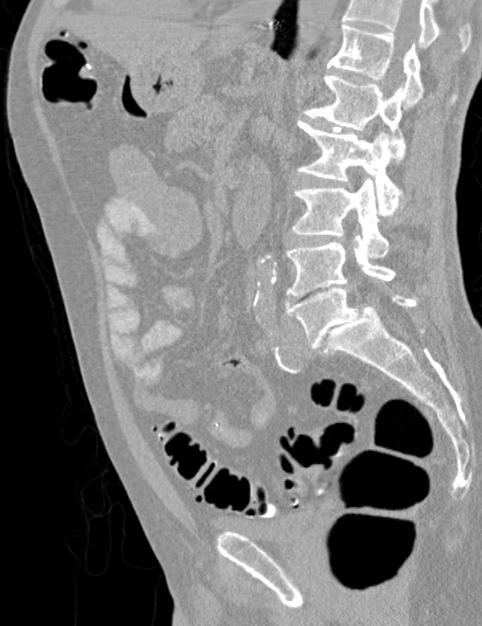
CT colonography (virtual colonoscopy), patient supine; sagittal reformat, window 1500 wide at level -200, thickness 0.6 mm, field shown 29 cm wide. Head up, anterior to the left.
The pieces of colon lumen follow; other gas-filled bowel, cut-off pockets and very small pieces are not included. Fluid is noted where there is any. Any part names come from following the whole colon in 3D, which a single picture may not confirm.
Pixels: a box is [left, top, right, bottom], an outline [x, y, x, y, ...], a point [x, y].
The plane lies 2 cm left of the midline. Colon lumen: 9 pieces.
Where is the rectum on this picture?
[328, 514, 414, 589], 4.2 cm wide; [340, 451, 428, 509], 3.2 cm wide.
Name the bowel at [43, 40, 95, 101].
Transverse colon, 2.0 cm wide.
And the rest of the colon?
Sigmoid colon, outline [179, 433, 186, 434, 189, 438, 187, 443, 188, 446, 198, 444, 198, 450, 204, 451, 205, 460, 190, 478, 185, 478, 181, 475, 178, 470, 178, 460, 171, 465, 174, 456, 169, 455, 165, 448, 166, 444], 1.4 cm wide.
Sigmoid colon, [205, 469, 248, 509], 1.9 cm wide.
Sigmoid colon, outline [336, 423, 349, 424, 353, 429, 352, 438, 350, 442, 339, 443, 335, 452, 328, 456, 330, 465, 326, 468, 324, 463, 316, 463, 315, 461, 307, 466, 302, 465, 282, 445, 281, 438, 285, 438, 289, 447, 292, 448, 300, 434, 302, 434, 310, 438, 312, 445, 318, 449, 322, 445, 321, 438, 325, 433, 325, 429], 1.3 cm wide.
Sigmoid colon, [312, 380, 334, 405], 1.1 cm wide.
Sigmoid colon, [338, 385, 363, 410], 1.1 cm wide.
Rectosigmoid region, [375, 400, 432, 457], 2.9 cm wide.